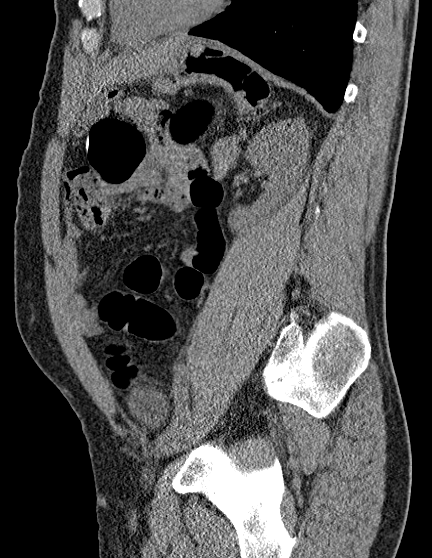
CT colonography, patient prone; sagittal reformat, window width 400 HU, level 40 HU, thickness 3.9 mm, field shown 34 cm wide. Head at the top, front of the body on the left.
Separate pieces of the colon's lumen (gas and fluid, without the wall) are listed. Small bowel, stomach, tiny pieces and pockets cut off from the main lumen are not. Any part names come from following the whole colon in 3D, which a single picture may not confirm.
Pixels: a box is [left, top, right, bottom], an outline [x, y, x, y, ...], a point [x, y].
The plane lies 5 cm left of the midline. 6 separate pieces of colon lumen.
1. Transverse colon: [89, 120, 144, 181]; 4.0 cm wide; gas, with bright residue at its wall.
2. Sigmoid colon: [100, 294, 132, 329]; 1.9 cm wide; gas only.
3. Sigmoid colon: [114, 373, 124, 383]; 0.7 cm wide; filled with gas.
4. Sigmoid colon: [125, 256, 159, 292]; 2.4 cm wide; no fluid.
5. Sigmoid colon: [129, 301, 172, 338]; 2.5 cm wide; gas only.
6. Descending colon: [174, 109, 203, 138]; 1.7 cm wide; gas-filled, no fluid.